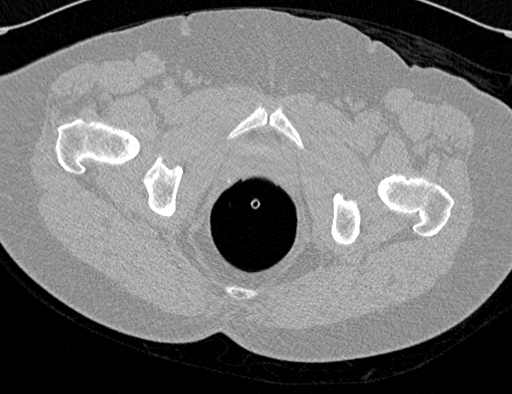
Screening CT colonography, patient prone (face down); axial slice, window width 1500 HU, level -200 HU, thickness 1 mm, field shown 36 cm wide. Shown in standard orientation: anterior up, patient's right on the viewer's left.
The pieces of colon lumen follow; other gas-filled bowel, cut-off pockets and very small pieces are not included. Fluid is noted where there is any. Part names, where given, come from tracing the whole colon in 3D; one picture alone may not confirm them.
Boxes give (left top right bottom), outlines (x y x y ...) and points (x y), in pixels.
Height: about 16 cm below the iliac crests. The open lumen of the colon shows in one place.
Rectum, near the midline, at (211 178 296 271): 5.9 cm wide.